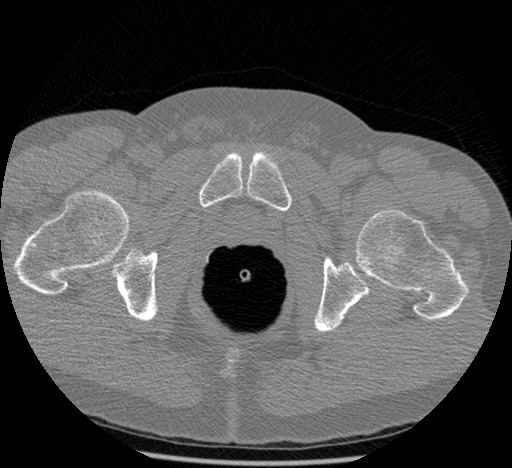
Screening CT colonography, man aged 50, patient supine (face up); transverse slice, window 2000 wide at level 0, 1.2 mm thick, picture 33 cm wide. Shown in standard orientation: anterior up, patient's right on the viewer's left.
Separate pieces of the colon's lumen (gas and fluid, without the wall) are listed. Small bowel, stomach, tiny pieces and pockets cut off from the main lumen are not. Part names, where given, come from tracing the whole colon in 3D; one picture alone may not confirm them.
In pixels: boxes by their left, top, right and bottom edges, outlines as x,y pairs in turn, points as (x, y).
The slice lies about 16 cm below the iliac crests. The open lumen of the colon shows in one place.
| Part | Side | Place | Width | Content |
| --- | --- | --- | --- | --- |
| rectum | near the midline | (l=203, t=246, r=286, b=331) | 5.0 cm | gas-filled, no fluid |
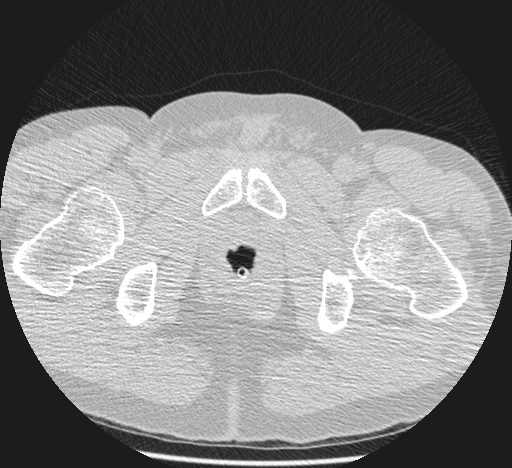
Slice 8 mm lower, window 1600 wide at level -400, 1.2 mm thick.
Colon lumen: one piece.
| Part | Side | Place | Width | Content |
| --- | --- | --- | --- | --- |
| rectum | near the midline | outline (241,246,247,250,252,250,251,251,254,255,251,258,251,267,247,268,243,265,240,265,235,271,236,269,233,268,233,264,230,262,230,258,227,256,229,252,234,253,238,251,239,247) | 1.1 cm | filled with gas |